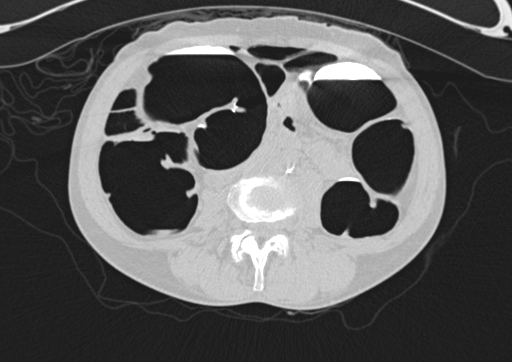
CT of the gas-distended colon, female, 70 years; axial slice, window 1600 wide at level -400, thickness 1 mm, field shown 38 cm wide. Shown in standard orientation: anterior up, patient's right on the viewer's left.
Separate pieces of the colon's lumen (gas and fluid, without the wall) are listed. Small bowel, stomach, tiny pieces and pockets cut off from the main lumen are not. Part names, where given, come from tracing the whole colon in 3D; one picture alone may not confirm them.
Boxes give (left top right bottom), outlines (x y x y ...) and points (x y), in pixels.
Position: prone (face down), as the fluid layers on the anterior side.
The slice lies about 3 cm above the iliac crests. 7 separate pieces of colon lumen.
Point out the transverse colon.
On the patient's right, outline (201 46 228 50 229 55 253 73 265 98 265 126 259 143 245 159 227 168 202 165 194 135 197 129 206 129 206 119 216 112 245 112 243 106 236 104 237 96 179 123 154 118 145 109 145 88 153 78 149 67 164 56 176 55 176 51), 4.8 cm wide, about 5% fluid, contrast-tagged, about 840 HU, up to 7 mm deep, fluid at (175 46 229 54); on the patient's left, (308 62 395 131), 4.9 cm wide, about 20% fluid, tagged (1890 HU), up to 14 mm deep, fluid at (313 62 378 80); on the patient's left, (352 120 413 192), 4.4 cm wide, no fluid.
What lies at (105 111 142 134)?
Cecum, 1.4 cm wide, gas-filled, no fluid.
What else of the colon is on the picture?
Ascending colon, on the patient's right, (99 132 197 234), 4.9 cm wide, a little fluid, not tagged, about 80 HU, up to 7 mm deep, fluid at (113 135 152 143).
Cecum, on the patient's right, (112 90 135 109), 1.3 cm wide, gas-filled, no fluid.
Descending colon, on the patient's left, (321 176 397 237), 3.4 cm wide, a little fluid, tagged bright, near 810 HU, up to 4 mm deep, fluid at (342 176 355 181).